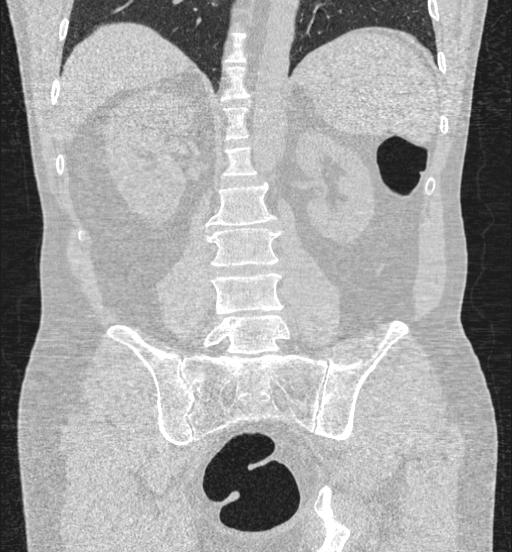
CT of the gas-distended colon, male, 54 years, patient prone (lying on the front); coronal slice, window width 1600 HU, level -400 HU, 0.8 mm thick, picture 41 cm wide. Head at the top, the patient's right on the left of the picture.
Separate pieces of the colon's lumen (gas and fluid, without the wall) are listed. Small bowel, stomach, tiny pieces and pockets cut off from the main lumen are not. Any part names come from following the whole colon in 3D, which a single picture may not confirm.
Positions are pixels; a box gives two corners and an outline is an SVG path.
The open lumen of the colon shows in 2 places.
| Part | Side | Place | Width | Content |
| --- | --- | --- | --- | --- |
| rectum | across the midline | x1=203 y1=433 x2=299 y2=530 | 4.6 cm | no fluid |
| descending colon | on the patient's left | x1=377 y1=137 x2=426 y2=194 | 3.4 cm | gas only |